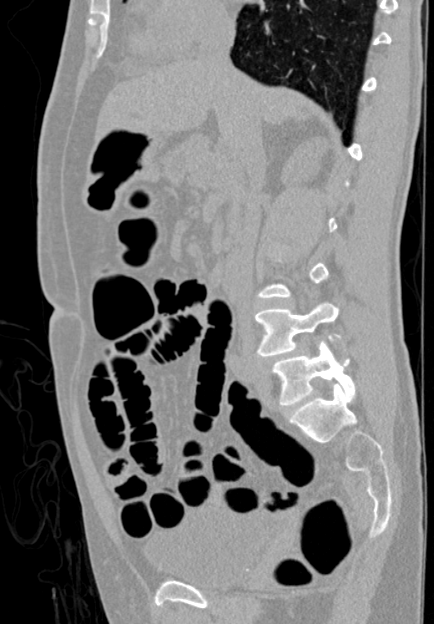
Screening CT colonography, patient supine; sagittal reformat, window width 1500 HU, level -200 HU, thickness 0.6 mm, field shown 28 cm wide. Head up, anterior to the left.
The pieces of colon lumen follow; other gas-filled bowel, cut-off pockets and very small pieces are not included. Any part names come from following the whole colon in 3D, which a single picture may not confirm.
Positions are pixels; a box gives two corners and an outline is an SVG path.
The plane lies 2 cm right of the midline. 6 separate pieces of colon lumen.
1. Colonic loop: x1=93 y1=277 x2=153 y2=339; 3.5 cm wide; gas-filled, no fluid.
2. Colonic loop: x1=119 y1=219 x2=155 y2=264; 2.0 cm wide; no fluid.
3. Colonic loop: x1=131 y1=193 x2=147 y2=207; 0.9 cm wide; filled with gas.
4. Colonic loop: outline M233 382L244 387L246 399L258 402L260 418H268L277 430L292 438L310 455L312 476L306 484H293L284 476L279 465L262 459L231 424L234 406L229 403V390Z; 2.1 cm wide; gas only.
5. Colonic loop: x1=276 y1=560 x2=310 y2=584; 1.5 cm wide; gas-filled, no fluid.
6. Colonic loop: x1=302 y1=501 x2=349 y2=573; 3.0 cm wide; filled with gas.